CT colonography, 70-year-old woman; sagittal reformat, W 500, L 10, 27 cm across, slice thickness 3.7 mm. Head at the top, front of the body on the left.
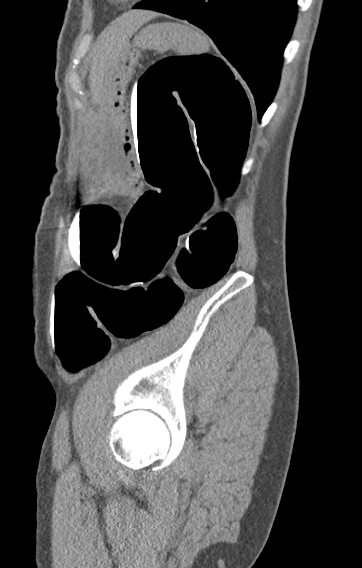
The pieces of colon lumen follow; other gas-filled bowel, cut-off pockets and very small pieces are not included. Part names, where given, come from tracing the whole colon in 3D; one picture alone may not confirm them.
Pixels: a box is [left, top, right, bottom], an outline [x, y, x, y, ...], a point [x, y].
The fluid lies against the anterior wall of the bowel, so the patient is prone (face down).
The plane lies 9 cm left of the midline. Colon lumen: 3 pieces.
| Part | Place | Width | Content |
| --- | --- | --- | --- |
| sigmoid colon near the descending colon | outline [72, 273, 120, 292, 137, 288, 147, 292, 155, 282, 169, 280, 181, 292, 182, 301, 167, 320, 130, 336, 113, 333, 93, 305, 85, 302, 83, 306, 95, 322, 94, 328, 108, 338, 109, 346, 94, 361, 69, 369, 56, 349, 55, 334, 51, 334, 51, 310, 56, 309, 58, 283] | 3.3 cm | a little fluid, contrast-tagged, about 800 HU, up to 3 mm deep, fluid at [51, 309, 54, 334] |
| stretch from the descending colon to the transverse colon | outline [201, 55, 221, 60, 248, 102, 250, 123, 237, 181, 229, 192, 221, 191, 201, 155, 196, 123, 179, 91, 173, 88, 170, 95, 186, 121, 197, 161, 209, 184, 210, 203, 186, 231, 176, 236, 168, 258, 153, 276, 119, 284, 101, 279, 72, 256, 71, 227, 76, 219, 80, 222, 86, 207, 111, 209, 116, 214, 118, 232, 109, 253, 114, 263, 120, 258, 129, 214, 146, 193, 163, 192, 159, 185, 146, 179, 141, 164, 139, 141, 134, 139, 132, 125, 133, 93, 138, 91, 142, 77, 160, 61] | 4.2 cm | under 5% fluid, contrast-tagged, about 1610 HU, up to 9 mm deep, fluid at [132, 91, 137, 134] and [69, 219, 80, 262] |
| descending colon | outline [222, 212, 228, 214, 234, 225, 236, 247, 233, 258, 225, 272, 210, 284, 202, 287, 191, 286, 180, 273, 180, 255, 185, 251, 189, 257, 192, 256, 193, 250, 189, 243, 191, 235, 206, 232, 209, 221] | 3.0 cm | no fluid |